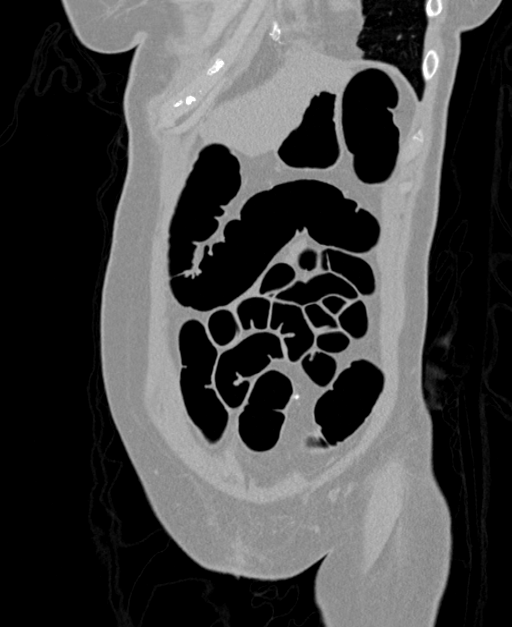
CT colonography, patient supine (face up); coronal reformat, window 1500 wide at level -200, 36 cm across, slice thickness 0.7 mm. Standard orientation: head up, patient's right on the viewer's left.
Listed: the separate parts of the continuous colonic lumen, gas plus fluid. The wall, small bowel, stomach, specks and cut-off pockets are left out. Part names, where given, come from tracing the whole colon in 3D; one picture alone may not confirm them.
Positions are pixels; a box gives two corners and an outline is an SVG path.
5 separate pieces of colon lumen.
1. Transverse colon running into the right colic (hepatic) flexure, on the patient's right: outline M213 144L224 146L238 162L239 186L227 203L218 206L223 212L213 217L217 221L213 233L202 241L191 242L195 247L190 268L172 276L171 223L200 153Z; 3.4 cm wide; gas only.
2. Transverse colon, across the midline: outline M296 180H316L333 186L346 200L356 204L355 213L360 209L368 212L378 226L375 243L365 251H350L319 243L305 226L296 228L252 284L228 303L208 310L180 303L171 286L172 278L183 274L184 278L197 277L202 272L199 265L205 247L212 256L213 245L226 241L224 230L228 222L241 220V211L251 197Z; 4.0 cm wide; gas-filled, no fluid.
3. Sigmoid colon, near the midline: x1=239 y1=371 x2=291 y2=450; 2.9 cm wide; gas-filled, no fluid.
4. Sigmoid colon, on the patient's left: outline M358 361L370 363L381 373V390L363 421L342 440L330 443L322 432V426L316 421L315 407L324 393L334 389L333 384L339 375Z; 3.2 cm wide; no fluid.
5. Left colic (splenic) flexure running into the transverse colon, on the patient's left: x1=342 y1=69 x2=398 y2=183; 3.6 cm wide; gas-filled, no fluid.